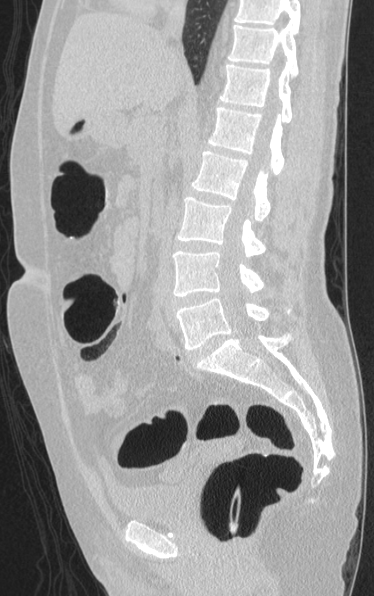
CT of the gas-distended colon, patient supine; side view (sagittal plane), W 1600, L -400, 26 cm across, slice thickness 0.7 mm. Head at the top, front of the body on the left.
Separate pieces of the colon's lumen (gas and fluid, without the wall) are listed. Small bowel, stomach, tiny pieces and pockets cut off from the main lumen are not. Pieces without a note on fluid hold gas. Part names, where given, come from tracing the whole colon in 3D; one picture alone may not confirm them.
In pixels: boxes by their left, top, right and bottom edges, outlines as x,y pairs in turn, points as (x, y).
The plane lies in the midline. The open lumen of the colon shows in 6 places.
1. Transverse colon running into the hepatic flexure: (l=52, t=162, r=108, b=236); 3.5 cm wide; under 5% fluid, up to 4 mm deep, fluid at (l=103, t=188, r=108, b=207).
2. Transverse colon: (l=64, t=275, r=116, b=341); 2.9 cm wide.
3. Sigmoid colon: (l=118, t=411, r=186, b=466); 2.8 cm wide.
4. Sigmoid colon: (l=197, t=406, r=238, b=439); 2.1 cm wide.
5. Rectum: outline (254,454,265,458,270,455,293,458,302,469,300,481,292,490,274,489,279,499,276,497,275,502,260,507,254,527,246,536,238,534,242,503,238,484,230,498,228,530,224,535,227,537,229,532,231,537,220,539,209,530,202,517,206,483,220,465); 2.9 cm wide.
6. Upper rectum or lowest sigmoid colon: outline (253,406,269,407,282,417,285,428,288,430,291,437,289,440,292,441,290,448,275,445,274,441,269,437,258,435,248,426,247,415,250,407); 2.0 cm wide.